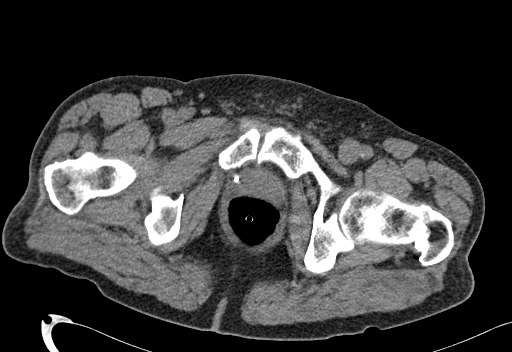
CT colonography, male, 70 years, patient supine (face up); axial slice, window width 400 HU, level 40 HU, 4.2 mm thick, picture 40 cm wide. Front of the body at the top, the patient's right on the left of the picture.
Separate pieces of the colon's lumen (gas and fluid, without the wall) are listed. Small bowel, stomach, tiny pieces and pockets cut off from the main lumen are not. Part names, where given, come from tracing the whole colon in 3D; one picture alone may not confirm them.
Positions are pixels; a box gives two corners and an outline is an SVG path.
Level: about 17 cm below the top of the iliac crests. Colon lumen: one piece.
Rectum, near the midline, at x1=231 y1=200 x2=276 y2=239: 2.8 cm wide, no fluid.